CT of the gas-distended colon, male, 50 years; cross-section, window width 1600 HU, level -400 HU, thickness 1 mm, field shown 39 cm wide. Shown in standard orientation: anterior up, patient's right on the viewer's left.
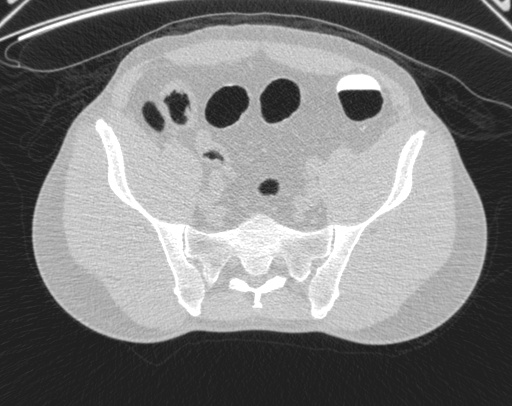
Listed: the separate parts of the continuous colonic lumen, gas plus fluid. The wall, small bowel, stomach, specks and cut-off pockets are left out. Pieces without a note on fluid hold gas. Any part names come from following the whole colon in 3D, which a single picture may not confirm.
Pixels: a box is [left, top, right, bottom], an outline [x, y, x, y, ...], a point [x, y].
Position: prone (face down), as the fluid layers on the anterior side.
The slice lies about 6 cm below the top of the iliac crests. 6 separate pieces of colon lumen.
Cecum, on the patient's right, at outline [148, 103, 154, 107, 155, 110, 158, 112, 159, 116, 163, 120, 160, 124, 160, 129, 158, 129, 155, 126, 152, 126, 145, 117, 145, 113, 143, 110, 146, 104]: 1.0 cm wide. Cecum, on the patient's right, at outline [172, 94, 178, 94, 181, 98, 183, 95, 185, 95, 184, 97, 187, 101, 183, 110, 180, 112, 182, 113, 181, 117, 183, 119, 181, 122, 178, 121, 178, 118, 174, 120, 171, 116, 172, 114, 169, 106, 170, 102, 165, 100]: 1.2 cm wide. Sigmoid colon, on the patient's right, at [206, 86, 247, 126]: 2.5 cm wide. Rectosigmoid region, near the midline, at [260, 181, 276, 192]: 0.7 cm wide. Sigmoid colon, near the midline, at [261, 79, 299, 121]: 2.6 cm wide. Sigmoid colon, on the patient's left, at [338, 74, 381, 119]: 3.0 cm wide, fluid fills about 40%, tagged bright, near 630 HU, up to 14 mm deep, fluid at [338, 74, 380, 92].